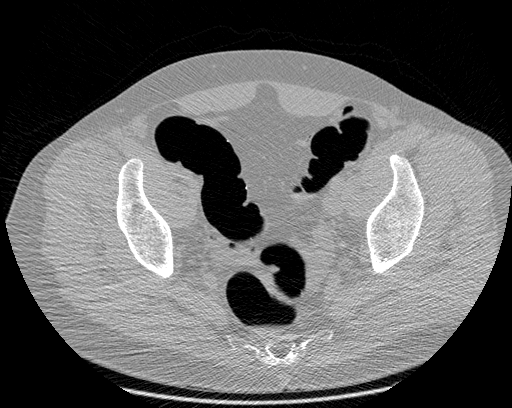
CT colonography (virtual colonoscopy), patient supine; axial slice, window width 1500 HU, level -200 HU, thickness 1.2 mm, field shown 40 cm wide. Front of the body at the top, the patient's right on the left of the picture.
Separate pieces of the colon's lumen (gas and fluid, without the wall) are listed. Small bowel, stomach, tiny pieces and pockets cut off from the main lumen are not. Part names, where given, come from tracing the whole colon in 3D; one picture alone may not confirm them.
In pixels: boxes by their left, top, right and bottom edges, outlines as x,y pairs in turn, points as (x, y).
The slice lies about 13 cm below the top of the iliac crests. Colon lumen: 4 pieces.
Loop of colon, on the patient's right, at outline (174,116,210,127,229,143,239,162,236,177,245,185,241,205,251,203,257,207,262,221,258,232,235,240,210,223,201,198,204,176,185,167,180,160,166,159,158,148,156,129): 3.6 cm wide, gas-filled, no fluid. Loop of colon, near the midline, at outline (240,273,248,273,256,278,274,302,277,301,278,304,293,309,290,312,294,314,294,317,289,323,258,323,263,329,262,341,257,339,258,324,243,322,233,311,227,298,229,280): 3.0 cm wide, fluid fills about 5%, near 120 HU, up to 13 mm deep, fluid at (l=257, t=325, r=263, b=341). Loop of colon, near the midline, at outline (282,245,294,250,303,263,304,282,303,287,298,289,300,291,297,295,290,296,286,294,288,292,276,283,276,276,274,274,280,271,280,267,274,263,266,264,261,259,264,249): 2.0 cm wide, no fluid. Loop of colon, on the patient's left, at outline (351,118,367,122,364,130,365,142,361,150,355,159,344,160,343,166,323,186,314,191,307,191,301,183,302,180,306,177,312,180,313,175,308,169,310,161,319,158,312,151,312,139,326,127,333,127,342,134,341,122): 2.5 cm wide, filled with gas.